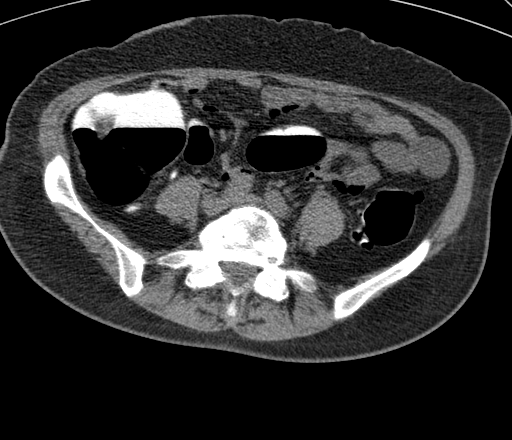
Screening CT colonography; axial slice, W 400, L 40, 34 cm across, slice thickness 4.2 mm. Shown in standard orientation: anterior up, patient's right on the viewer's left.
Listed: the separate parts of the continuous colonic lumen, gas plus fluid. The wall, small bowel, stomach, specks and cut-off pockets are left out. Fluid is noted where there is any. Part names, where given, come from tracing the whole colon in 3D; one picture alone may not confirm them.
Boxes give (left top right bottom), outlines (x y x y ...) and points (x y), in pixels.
Patient prone (face down): fluid settles along the front wall.
Level: about 2 cm below the iliac crests. Colon lumen: 3 pieces.
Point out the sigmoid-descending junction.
On the patient's left, (365 193 412 242), 2.8 cm wide.
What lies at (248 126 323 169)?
Sigmoid colon, 2.7 cm wide, 20% of it is fluid, contrast-tagged, about 260 HU, up to 8 mm deep, fluid at (261 126 320 137).
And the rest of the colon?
Ascending colon running into the cecum, on the patient's right, outline (149 88 168 90 176 96 182 110 182 144 165 163 153 168 128 142 115 142 115 152 145 183 128 200 108 201 91 183 94 176 86 166 75 132 90 131 94 142 104 146 117 129 113 125 114 98), 4.3 cm wide, fluid fills about 35%, contrast-tagged, about 280 HU, up to 29 mm deep, fluid at (113 88 183 130).